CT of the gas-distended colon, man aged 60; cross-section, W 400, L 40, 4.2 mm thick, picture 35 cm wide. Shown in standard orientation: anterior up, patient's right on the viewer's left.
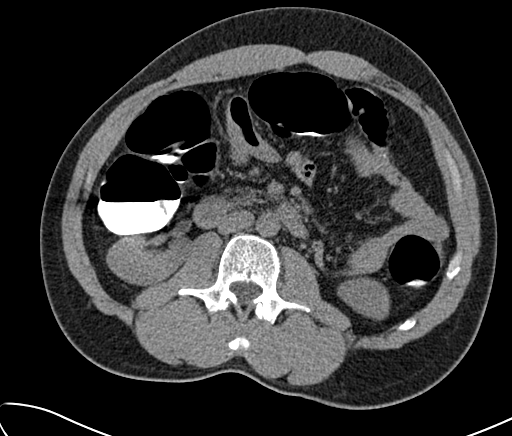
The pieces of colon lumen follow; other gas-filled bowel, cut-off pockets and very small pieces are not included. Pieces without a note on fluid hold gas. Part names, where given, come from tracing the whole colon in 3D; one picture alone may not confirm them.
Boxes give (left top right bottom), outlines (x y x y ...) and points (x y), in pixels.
Patient supine (face up): fluid settles along the posterior wall.
The slice lies about 6 cm above the iliac crests. Colon lumen: 6 pieces.
Ascending colon, on the patient's right, at (102 156 179 234): 3.9 cm wide, about 45% fluid, tagged (990 HU), up to 26 mm deep, fluid at (102 197 178 234). Transverse colon near the hepatic flexure, on the patient's right, at (127 92 206 152): 2.8 cm wide. Hepatic flexure, on the patient's right, at (171 166 186 179): 0.8 cm wide. Transverse colon running into the hepatic flexure, on the patient's right, at (184 144 213 171): 1.6 cm wide. Transverse colon, on the patient's left, at (250 74 346 132): 3.8 cm wide, gas, with bright residue at its wall. Descending colon, on the patient's left, at (391 237 437 280): 2.6 cm wide.